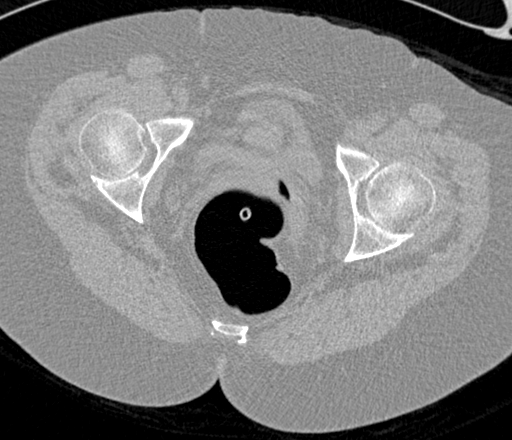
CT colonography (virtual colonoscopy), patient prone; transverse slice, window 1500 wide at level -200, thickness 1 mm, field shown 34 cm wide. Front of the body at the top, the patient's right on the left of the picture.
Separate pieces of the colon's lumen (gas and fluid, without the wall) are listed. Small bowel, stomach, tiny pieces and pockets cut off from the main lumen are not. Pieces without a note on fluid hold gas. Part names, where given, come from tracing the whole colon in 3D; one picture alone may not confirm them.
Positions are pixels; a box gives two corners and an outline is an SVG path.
Level: about 13 cm below the top of the iliac crests. Colon lumen: one piece.
1. Rectum, near the midline: x1=195 y1=192 x2=289 y2=313; 4.3 cm wide.